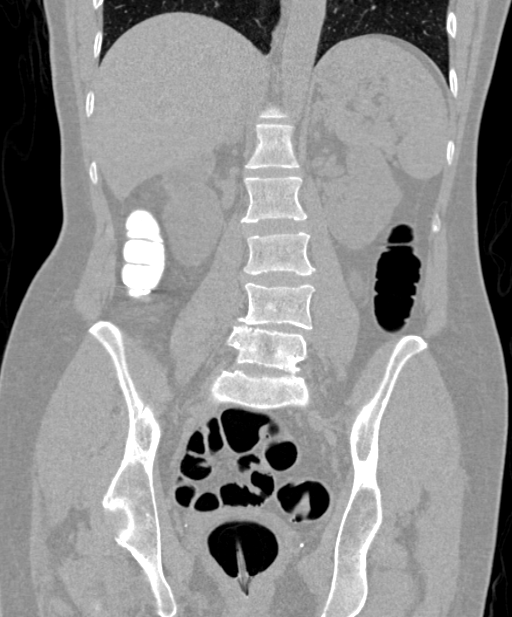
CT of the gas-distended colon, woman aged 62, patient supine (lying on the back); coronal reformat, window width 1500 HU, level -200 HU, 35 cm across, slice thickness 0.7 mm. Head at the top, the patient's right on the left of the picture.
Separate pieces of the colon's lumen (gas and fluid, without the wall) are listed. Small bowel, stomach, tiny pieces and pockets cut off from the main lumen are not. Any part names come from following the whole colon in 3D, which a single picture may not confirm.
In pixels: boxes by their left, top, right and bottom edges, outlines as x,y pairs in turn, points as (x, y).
7 separate pieces of colon lumen.
| Part | Side | Place | Width | Content |
| --- | --- | --- | --- | --- |
| ascending colon | on the patient's right | (l=122, t=210, r=164, b=296) | 2.6 cm | filled with fluid, tagged bright, near 840 HU |
| rectum | near the midline | (l=208, t=522, r=277, b=576) | 2.4 cm | gas-filled, no fluid |
| sigmoid colon | near the midline | (l=221, t=409, r=269, b=451) | 2.3 cm | filled with gas |
| sigmoid colon | near the midline | (l=266, t=441, r=296, b=470) | 1.7 cm | gas only |
| sigmoid colon | on the patient's left | outline (307,481,317,482,325,489,328,495,326,508,316,518,309,518,308,516,311,511,311,505,310,494,307,490,301,494,300,498,289,511,286,511,278,498,278,492,281,488,288,484,290,487,295,487) | 1.3 cm | no fluid |
| descending colon | on the patient's left | (l=375, t=246, r=419, b=330) | 2.7 cm | gas-filled, no fluid |
| descending colon | on the patient's left | (l=389, t=225, r=411, b=243) | 1.1 cm | gas only |